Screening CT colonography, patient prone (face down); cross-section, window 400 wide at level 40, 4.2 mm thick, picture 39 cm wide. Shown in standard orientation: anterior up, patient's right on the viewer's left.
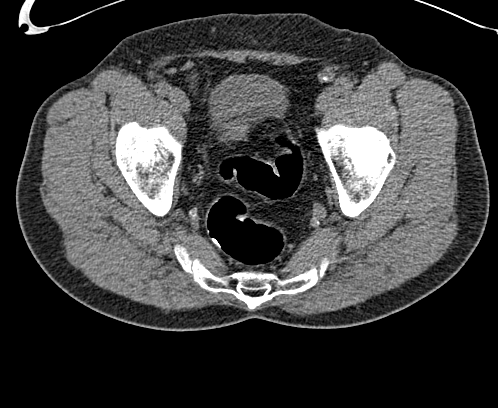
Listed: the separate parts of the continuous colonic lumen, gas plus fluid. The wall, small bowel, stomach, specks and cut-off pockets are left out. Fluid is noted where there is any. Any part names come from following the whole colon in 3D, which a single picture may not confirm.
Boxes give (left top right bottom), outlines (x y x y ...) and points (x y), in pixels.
Height: about 12 cm below the iliac crests. The open lumen of the colon shows in 2 places.
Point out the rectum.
Near the midline, outline (223 199 233 199 242 205 243 209 233 214 236 221 243 223 249 220 256 226 264 226 279 235 280 248 271 258 259 262 241 260 226 251 217 238 211 235 209 215 212 208), 2.9 cm wide, gas-filled; some tagged residue lies along the wall.
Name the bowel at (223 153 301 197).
Sigmoid colon near the rectum, 2.0 cm wide.